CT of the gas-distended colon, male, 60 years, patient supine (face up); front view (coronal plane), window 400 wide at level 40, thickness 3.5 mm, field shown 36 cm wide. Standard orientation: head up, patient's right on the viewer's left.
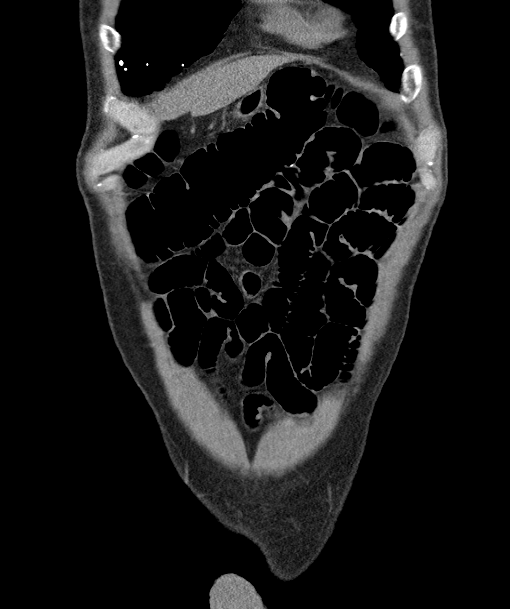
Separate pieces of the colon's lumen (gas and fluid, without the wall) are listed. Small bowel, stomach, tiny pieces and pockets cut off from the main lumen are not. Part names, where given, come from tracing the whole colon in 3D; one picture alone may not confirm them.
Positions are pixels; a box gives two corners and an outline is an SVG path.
The open lumen of the colon shows in 5 places.
1. Transverse colon, across the midline: outline M286 69L308 71L323 81L321 94L307 96L323 102L322 123L302 141L292 162L246 196L245 205L229 206L222 220L212 212L217 225L206 224L208 235L189 245L182 238L177 249L166 245L167 256L154 251L145 257L129 221L132 206L145 197L155 212L151 195H157L162 180L177 174L183 188H191L181 171L190 156L201 149L207 154L211 144L219 152L220 137L248 124L254 128L260 114L268 122V110L280 120L281 112L268 103V88L272 76Z; 4.0 cm wide; gas only.
2. Transverse colon, on the patient's right: x1=129 y1=168 x2=143 y2=184; 0.8 cm wide; gas only.
3. Transverse colon, on the patient's right: x1=137 y1=156 x2=160 y2=173; 1.2 cm wide; gas only.
4. Transverse colon, on the patient's right: x1=156 y1=134 x2=176 y2=160; 1.3 cm wide; gas only.
5. Transverse colon, on the patient's left: x1=338 y1=94 x2=376 y2=133; 1.9 cm wide; gas only.